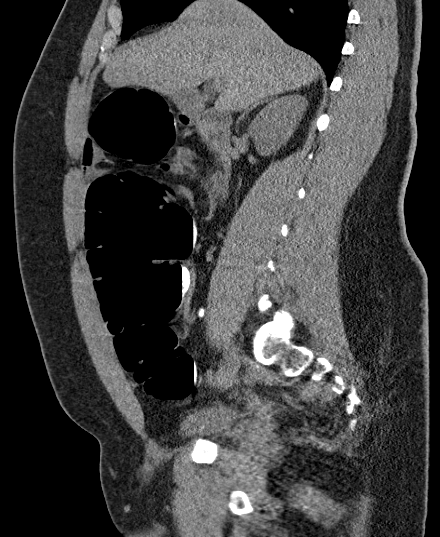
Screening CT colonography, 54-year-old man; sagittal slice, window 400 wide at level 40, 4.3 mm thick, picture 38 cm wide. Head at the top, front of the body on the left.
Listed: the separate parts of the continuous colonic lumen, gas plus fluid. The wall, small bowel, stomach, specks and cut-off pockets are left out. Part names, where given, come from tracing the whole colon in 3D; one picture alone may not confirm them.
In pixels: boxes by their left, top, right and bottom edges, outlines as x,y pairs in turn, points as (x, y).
Position: supine (lying on the back), as the fluid layers on the posterior side.
The plane lies 4 cm right of the midline. Colon lumen: 3 pieces.
Cecum near the ascending colon at (l=86, t=174, r=196, b=332): 5.6 cm wide, under 5% fluid, contrast-tagged, about 420 HU, up to 9 mm deep, fluid at (l=192, t=225, r=196, b=247) and (l=180, t=266, r=189, b=299). Transverse colon running into the right colic (hepatic) flexure at (l=97, t=89, r=173, b=162): 5.1 cm wide, no fluid. Sigmoid colon at outline (149,327,164,327,175,336,176,342,170,351,173,353,179,348,180,352,171,361,186,355,196,366,196,381,186,395,160,397,153,391,148,392,145,383,154,375,151,373,141,380,136,376,145,362,143,357,136,361,134,368,124,367,115,339,120,334): 3.2 cm wide, a little fluid, tagged (330 HU), up to 3 mm deep, fluid at (l=193, t=368, r=196, b=382).